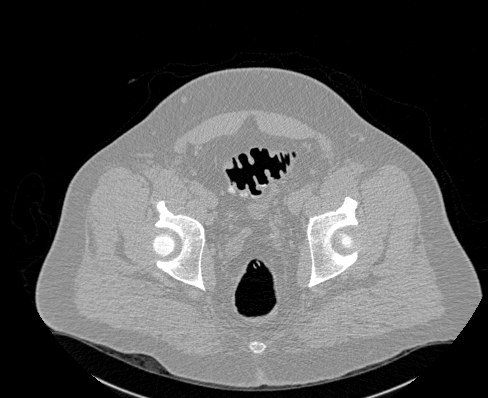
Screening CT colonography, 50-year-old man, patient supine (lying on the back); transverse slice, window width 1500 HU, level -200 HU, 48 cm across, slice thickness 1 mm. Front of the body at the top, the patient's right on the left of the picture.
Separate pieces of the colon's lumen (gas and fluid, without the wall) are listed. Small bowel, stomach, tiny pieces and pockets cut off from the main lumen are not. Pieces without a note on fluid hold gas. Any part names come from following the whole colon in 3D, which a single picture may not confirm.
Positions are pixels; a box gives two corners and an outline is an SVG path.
The slice lies about 14 cm below the iliac crests. Colon lumen: 2 pieces.
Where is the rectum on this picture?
Near the midline, x1=235 y1=260 x2=275 y2=316, 3.7 cm wide.
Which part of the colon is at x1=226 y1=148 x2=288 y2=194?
Sigmoid colon, 1.5 cm wide, gas, with bright residue at its wall.